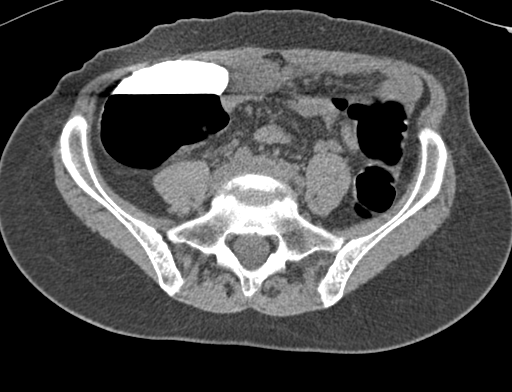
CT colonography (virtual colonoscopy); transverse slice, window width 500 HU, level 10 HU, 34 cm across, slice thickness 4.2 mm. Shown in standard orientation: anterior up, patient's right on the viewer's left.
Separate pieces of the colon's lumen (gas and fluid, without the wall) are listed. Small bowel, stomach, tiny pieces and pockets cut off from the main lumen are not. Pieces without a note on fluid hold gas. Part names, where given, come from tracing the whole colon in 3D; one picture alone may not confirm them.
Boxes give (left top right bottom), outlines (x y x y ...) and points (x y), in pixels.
The fluid lies against the anterior wall of the bowel, so the patient is prone (lying on the front).
Level: about 3 cm below the top of the iliac crests. The open lumen of the colon shows in 3 places.
Stretch from the ascending colon to the cecum, on the patient's right, at (102 61 227 166): 5.6 cm wide, fluid fills about 30%, contrast-tagged, about 740 HU, up to 24 mm deep, fluid at (113 61 219 96). Transverse colon, on the patient's left, at (349 105 404 161): 2.6 cm wide. Sigmoid colon, on the patient's left, at (357 171 394 210): 1.9 cm wide.
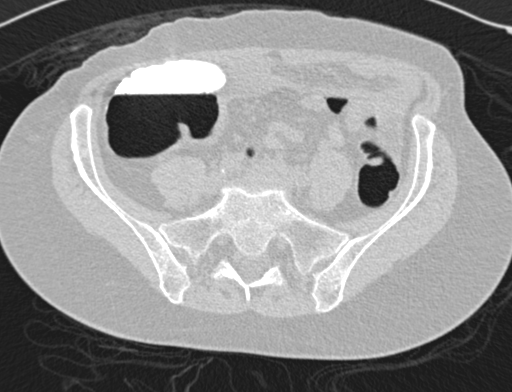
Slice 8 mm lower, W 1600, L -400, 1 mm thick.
3 separate pieces of colon lumen.
Cecum near the ascending colon, on the patient's right, at (107 60 217 156): 4.6 cm wide, about 35% fluid, tagged (770 HU), up to 24 mm deep, fluid at (114 60 214 96). Sigmoid colon, on the patient's left, at (359 157 398 205): 2.0 cm wide. Sigmoid colon, on the patient's left, at (362 144 380 157): 0.5 cm wide.
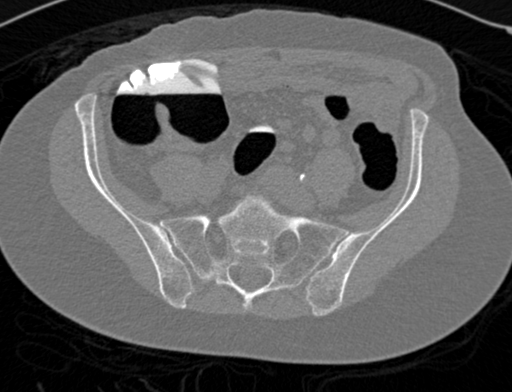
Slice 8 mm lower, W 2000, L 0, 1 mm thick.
Colon lumen: 3 pieces.
Cecum near the ascending colon, on the patient's right, at (112 62 228 143): 3.5 cm wide, 35% of it is fluid, tagged bright, near 820 HU, up to 23 mm deep, fluid at (117 62 221 96). Sigmoid colon, near the midline, at (234 127 274 174): 1.9 cm wide, about 10% fluid, contrast-tagged, about 850 HU, up to 5 mm deep, fluid at (249 127 272 133). Sigmoid colon, on the patient's left, at (353 123 396 189): 2.2 cm wide.